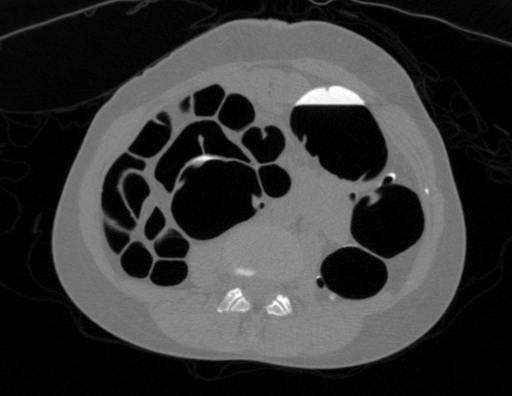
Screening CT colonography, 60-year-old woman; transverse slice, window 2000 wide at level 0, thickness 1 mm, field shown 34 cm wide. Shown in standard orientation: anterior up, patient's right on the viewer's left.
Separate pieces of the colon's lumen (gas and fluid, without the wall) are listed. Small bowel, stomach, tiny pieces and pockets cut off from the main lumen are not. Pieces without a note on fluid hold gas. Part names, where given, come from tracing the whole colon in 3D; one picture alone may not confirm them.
In pixels: boxes by their left, top, right and bottom edges, outlines as x,y pairs in turn, points as (x, y).
The fluid lies against the anterior wall of the bowel, so the patient is prone (lying on the front).
The slice lies about 5 cm above the top of the iliac crests. The open lumen of the colon shows in 4 places.
1. Loop of colon, on the patient's right: (l=172, t=156, r=260, b=238); 4.5 cm wide; a little fluid, tagged bright, near 700 HU, up to 4 mm deep, fluid at (l=197, t=156, r=213, b=161).
2. Loop of colon, on the patient's left: (l=291, t=85, r=386, b=179); 4.5 cm wide; about 20% fluid, tagged bright, near 940 HU, up to 15 mm deep, fluid at (l=295, t=85, r=363, b=107).
3. Loop of colon, on the patient's left: (l=321, t=247, r=386, b=298); 3.2 cm wide.
4. Loop of colon, on the patient's left: (l=351, t=185, r=423, b=257); 3.6 cm wide.
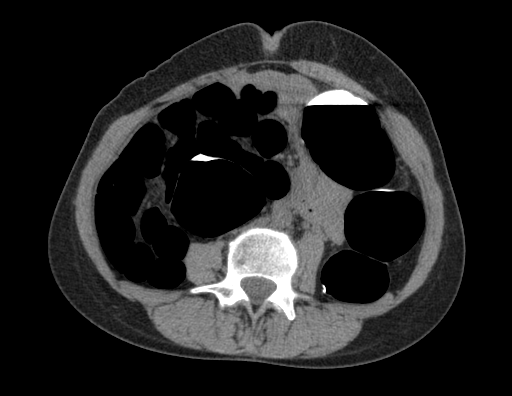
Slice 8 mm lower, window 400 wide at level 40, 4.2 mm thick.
Colon lumen: 4 pieces.
1. Loop of colon, on the patient's right: outline (198,155,207,156,212,162,224,161,236,166,245,182,248,177,255,180,263,197,258,210,214,234,200,230,211,222,209,220,176,214,172,208,180,179); 4.0 cm wide; a little fluid, contrast-tagged, about 620 HU, up to 6 mm deep, fluid at (l=193, t=155, r=211, b=163).
2. Loop of colon, on the patient's left: (l=303, t=91, r=392, b=188); 4.5 cm wide; 10% of it is fluid, tagged (940 HU), up to 11 mm deep, fluid at (l=308, t=91, r=366, b=107).
3. Loop of colon, on the patient's left: (l=323, t=253, r=387, b=300); 3.1 cm wide.
4. Loop of colon, on the patient's left: (l=346, t=192, r=422, b=259); 4.3 cm wide.
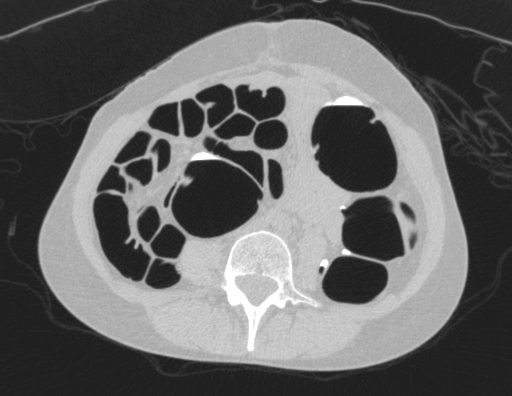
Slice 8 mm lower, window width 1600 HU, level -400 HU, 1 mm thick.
Colon lumen: 4 pieces.
1. Loop of colon, on the patient's right: (l=172, t=153, r=261, b=236); 4.4 cm wide; under 5% fluid, tagged bright, near 1300 HU, up to 6 mm deep, fluid at (l=192, t=153, r=215, b=161).
2. Loop of colon, on the patient's left: (l=312, t=97, r=396, b=191); 4.6 cm wide; about 5% fluid, tagged bright, near 890 HU, up to 8 mm deep, fluid at (l=323, t=97, r=364, b=108).
3. Loop of colon, on the patient's left: (l=323, t=257, r=386, b=302); 3.0 cm wide.
4. Loop of colon, on the patient's left: (l=343, t=197, r=403, b=259); 3.5 cm wide.